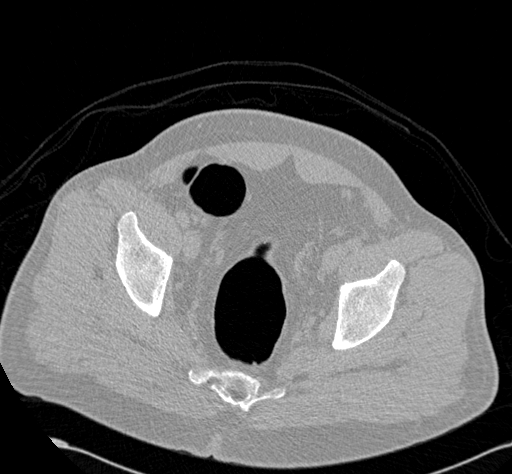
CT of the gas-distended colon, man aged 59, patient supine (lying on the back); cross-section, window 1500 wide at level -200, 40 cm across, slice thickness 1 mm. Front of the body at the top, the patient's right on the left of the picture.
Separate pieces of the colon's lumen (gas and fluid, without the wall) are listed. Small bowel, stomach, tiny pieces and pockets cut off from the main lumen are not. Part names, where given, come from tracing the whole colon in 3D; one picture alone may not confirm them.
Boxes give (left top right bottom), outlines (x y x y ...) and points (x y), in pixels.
Level: about 11 cm below the iliac crests. Colon lumen: 3 pieces.
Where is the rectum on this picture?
Near the midline, (215 246 285 363), 5.4 cm wide, gas only.
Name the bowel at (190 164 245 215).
Cecum near the ascending colon, 3.8 cm wide, filled with gas.
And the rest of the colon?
Cecum near the ascending colon, on the patient's right, (183 168 196 183), 0.7 cm wide, no fluid.
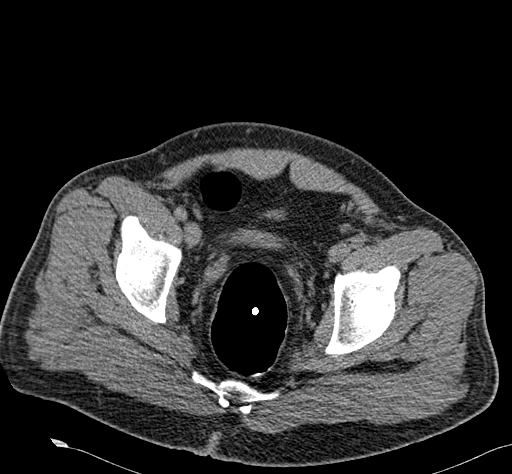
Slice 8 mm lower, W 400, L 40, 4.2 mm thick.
The open lumen of the colon shows in 2 places.
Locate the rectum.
Near the midline, (212 266 285 373), 5.3 cm wide, gas, with bright residue at its wall.
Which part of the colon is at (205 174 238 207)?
Cecum near the ascending colon, 2.6 cm wide, no fluid.
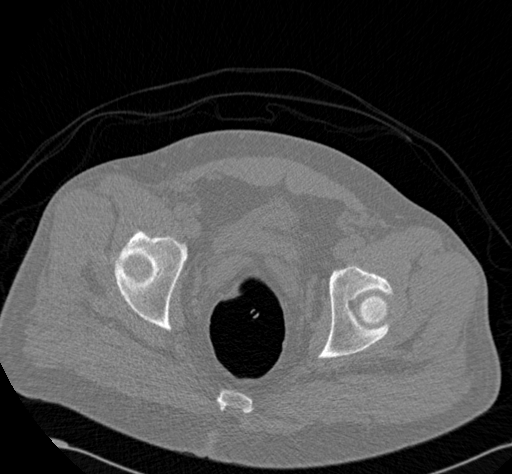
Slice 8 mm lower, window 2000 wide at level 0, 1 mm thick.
Colon lumen: one piece.
1. Rectum, near the midline: (210 279 284 377); 5.6 cm wide; gas-filled, no fluid.